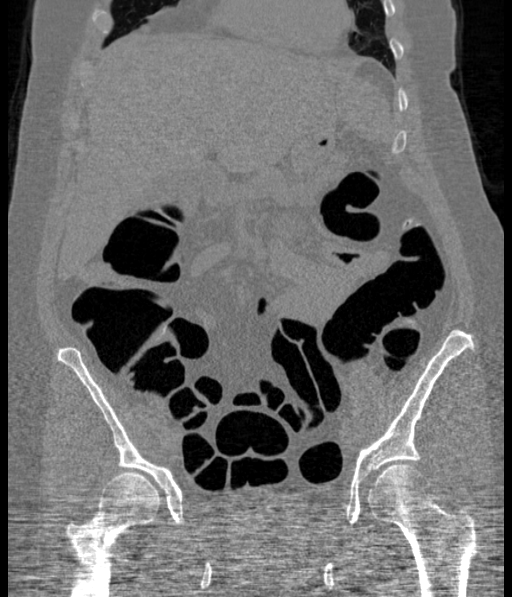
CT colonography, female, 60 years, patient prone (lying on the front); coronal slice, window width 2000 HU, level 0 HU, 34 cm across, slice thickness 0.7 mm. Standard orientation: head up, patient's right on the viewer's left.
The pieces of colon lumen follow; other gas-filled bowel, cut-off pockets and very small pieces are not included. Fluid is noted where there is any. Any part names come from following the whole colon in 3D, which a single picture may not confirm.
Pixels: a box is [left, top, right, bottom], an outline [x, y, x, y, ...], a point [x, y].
9 separate pieces of colon lumen.
| Part | Side | Place | Width |
| --- | --- | --- | --- |
| cecum-ascending junction | on the patient's right | outline [93, 287, 147, 291, 152, 294, 148, 298, 154, 304, 171, 310, 115, 372, 100, 359, 87, 334, 94, 320, 79, 322, 72, 315, 75, 301] | 4.0 cm |
| transverse colon near the hepatic flexure | on the patient's right | [103, 217, 179, 281] | 3.7 cm |
| cecum near the ascending colon | on the patient's right | outline [166, 342, 175, 350, 175, 354, 165, 356, 162, 362, 168, 363, 177, 360, 183, 367, 183, 381, 178, 386, 171, 388, 165, 395, 156, 389, 136, 388, 134, 378, 136, 370, 130, 370, 131, 368, 148, 350] | 2.1 cm |
| transverse colon running into the hepatic flexure | on the patient's right | [140, 211, 172, 223] | 0.4 cm |
| sigmoid colon | near the midline | [216, 411, 287, 455] | 2.5 cm |
| sigmoid colon | on the patient's left | [299, 443, 341, 482] | 2.4 cm |
| transverse colon near the splenic flexure | on the patient's left | [321, 172, 378, 240] | 2.1 cm |
| transverse colon | on the patient's left | outline [419, 227, 429, 237, 443, 271, 442, 284, 433, 291, 434, 297, 423, 308, 413, 300, 412, 314, 402, 315, 398, 310, 397, 316, 382, 325, 378, 333, 371, 331, 374, 340, 361, 344, 367, 349, 363, 355, 343, 360, 329, 352, 322, 335, 338, 307, 395, 262, 415, 262, 421, 258, 418, 254, 400, 252, 402, 236] | 3.0 cm |
| junction of the sigmoid and descending colon | on the patient's left | [383, 329, 418, 369] | 1.9 cm |